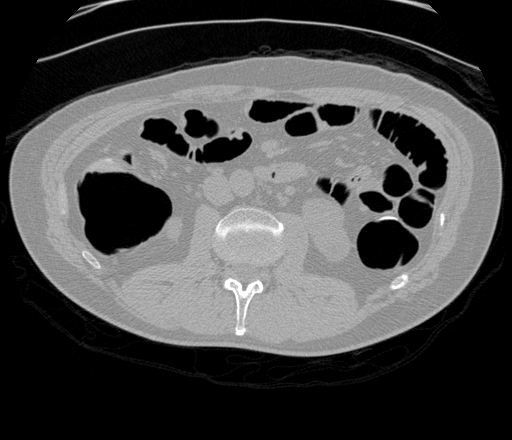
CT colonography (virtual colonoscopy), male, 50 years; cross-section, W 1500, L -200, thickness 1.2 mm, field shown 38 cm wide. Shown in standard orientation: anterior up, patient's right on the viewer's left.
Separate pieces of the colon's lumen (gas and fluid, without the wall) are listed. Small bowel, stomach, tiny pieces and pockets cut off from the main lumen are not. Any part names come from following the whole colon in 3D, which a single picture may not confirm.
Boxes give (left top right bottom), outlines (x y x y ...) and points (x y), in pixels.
Patient prone (lying on the front): fluid settles along the front wall.
The slice lies about 7 cm above the iliac crests. The open lumen of the colon shows in 2 places.
Cecum, on the patient's right, at (78 157 171 253): 5.3 cm wide, 10% of it is fluid, not tagged, about 100 HU, up to 13 mm deep, fluid at (84 157 127 174). Descending colon, on the patient's left, at (357 220 417 268): 3.4 cm wide, gas-filled; some tagged residue lies along the wall.